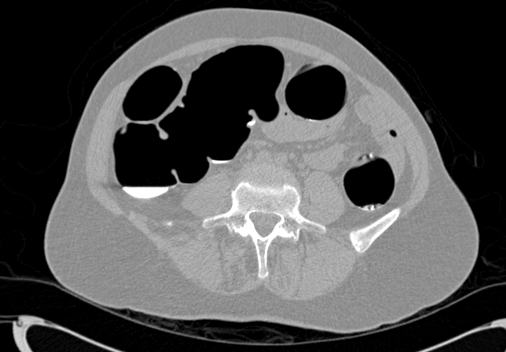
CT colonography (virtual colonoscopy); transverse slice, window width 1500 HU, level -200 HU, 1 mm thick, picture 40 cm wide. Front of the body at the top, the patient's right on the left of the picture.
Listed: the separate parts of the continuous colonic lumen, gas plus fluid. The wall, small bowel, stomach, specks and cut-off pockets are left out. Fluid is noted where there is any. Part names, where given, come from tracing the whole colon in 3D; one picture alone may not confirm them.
Positions are pixels; a box gives two corners and an outline is an SVG path.
Patient supine: fluid settles along the back wall.
Height: at the top of the iliac crests. Colon lumen: 4 pieces.
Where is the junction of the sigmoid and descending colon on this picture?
On the patient's left, x1=344 y1=159 x2=393 y2=205, 3.1 cm wide.
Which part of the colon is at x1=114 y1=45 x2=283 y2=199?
Ascending colon near the cecum, 5.1 cm wide, fluid fills about 5%, tagged (810 HU), up to 12 mm deep, fluid at x1=123 y1=185 x2=169 y2=199.
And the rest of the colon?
Transverse colon, on the patient's right, x1=123 y1=66 x2=181 y2=119, 3.2 cm wide.
Transverse colon, on the patient's left, x1=286 y1=66 x2=345 y2=119, 3.9 cm wide.